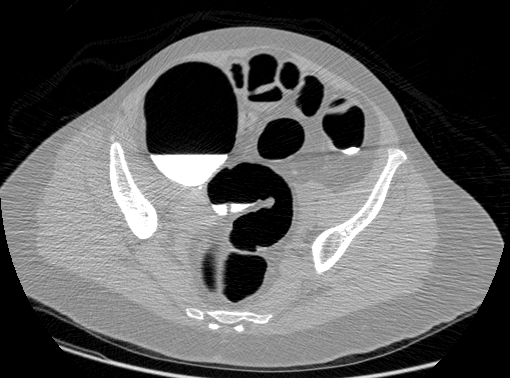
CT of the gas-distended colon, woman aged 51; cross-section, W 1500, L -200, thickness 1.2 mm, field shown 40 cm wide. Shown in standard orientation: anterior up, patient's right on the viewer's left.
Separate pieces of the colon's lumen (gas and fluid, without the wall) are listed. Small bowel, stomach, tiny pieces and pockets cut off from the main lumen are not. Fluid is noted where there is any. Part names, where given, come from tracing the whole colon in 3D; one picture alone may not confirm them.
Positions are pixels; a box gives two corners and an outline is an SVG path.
The fluid lies against the posterior wall of the bowel, so the patient is supine.
Height: about 9 cm below the top of the iliac crests. 6 separate pieces of colon lumen.
Colon, on the patient's right, at x1=144 y1=62 x2=236 y2=186: 7.1 cm wide, fluid fills about 20%, tagged (1570 HU), up to 27 mm deep, fluid at x1=151 y1=152 x2=226 y2=186. Colon at x1=204 y1=266 x2=213 y2=285: 0.5 cm wide. Colon, near the midline, at x1=208 y1=163 x2=292 y2=250: 3.3 cm wide, fluid fills about 5%, tagged (900 HU), up to 11 mm deep, fluid at x1=211 y1=201 x2=249 y2=214. Colon, near the midline, at x1=224 y1=253 x2=266 y2=301: 2.8 cm wide. Colon, near the midline, at x1=258 y1=118 x2=303 y2=158: 2.9 cm wide. Colon, on the patient's left, at x1=323 y1=106 x2=363 y2=148: 2.5 cm wide, gas-filled; some tagged residue lies along the wall.
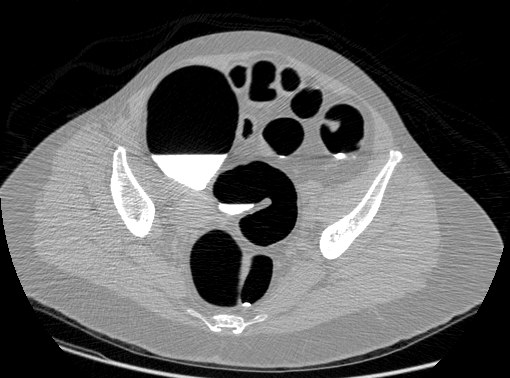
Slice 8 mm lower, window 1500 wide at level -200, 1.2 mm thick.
Colon lumen: 6 pieces.
Colon, on the patient's right, at x1=147 y1=66 x2=237 y2=189: 7.0 cm wide, 20% of it is fluid, tagged bright, near 1580 HU, up to 30 mm deep, fluid at x1=153 y1=152 x2=225 y2=189. Colon at x1=190 y1=230 x2=241 y2=305: 3.7 cm wide. Colon, across the midline, at x1=213 y1=161 x2=296 y2=245: 3.2 cm wide, fluid fills about 5%, contrast-tagged, about 940 HU, up to 13 mm deep, fluid at x1=215 y1=198 x2=252 y2=214. Colon, near the midline, at outline M261 255L268 257L271 260L272 265L267 288L259 298L251 303L250 302L249 305H244L241 298L242 289L252 268L254 257Z: 1.8 cm wide. Colon, near the midline, at x1=263 y1=118 x2=303 y2=155: 2.7 cm wide. Colon, on the patient's left, at x1=321 y1=105 x2=362 y2=158: 2.0 cm wide, about 5% fluid, tagged bright, near 710 HU, up to 7 mm deep, fluid at x1=333 y1=150 x2=349 y2=158.
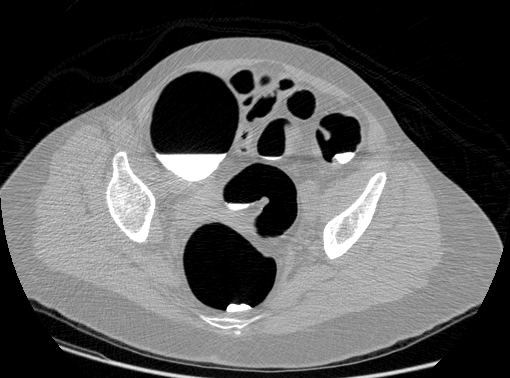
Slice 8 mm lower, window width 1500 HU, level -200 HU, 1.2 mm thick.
5 separate pieces of colon lumen.
Colon, on the patient's right, at x1=151 y1=72 x2=238 y2=181: 6.5 cm wide, 20% of it is fluid, contrast-tagged, about 1560 HU, up to 23 mm deep, fluid at x1=157 y1=152 x2=225 y2=181. Colon, near the midline, at x1=184 y1=223 x2=275 y2=311: 5.8 cm wide, a little fluid, tagged (2540 HU), up to 8 mm deep, fluid at x1=227 y1=302 x2=250 y2=311. Colon, near the midline, at outline M258 163L282 171L295 188L296 215L281 234L261 235L258 232L256 219L270 201L267 196L262 195L250 205L237 209L225 204L226 185L245 168Z: 2.5 cm wide, about 5% fluid, tagged bright, near 790 HU, up to 7 mm deep, fluid at x1=225 y1=201 x2=251 y2=209. Colon, near the midline, at x1=257 y1=119 x2=286 y2=155: 2.0 cm wide, gas-filled; some tagged residue lies along the wall. Colon, on the patient's left, at x1=316 y1=113 x2=359 y2=162: 2.3 cm wide, 10% of it is fluid, contrast-tagged, about 2250 HU, up to 9 mm deep, fluid at x1=335 y1=151 x2=354 y2=162.